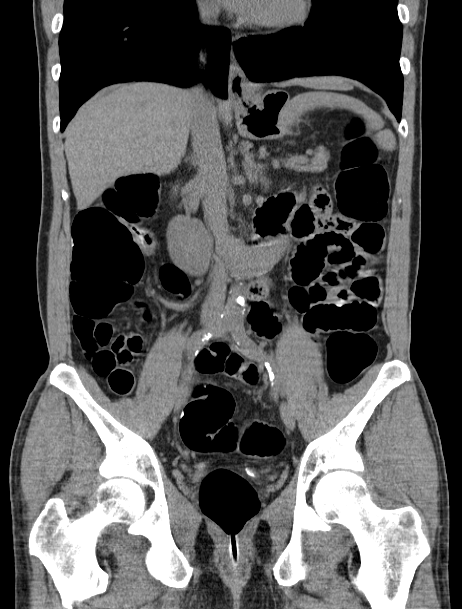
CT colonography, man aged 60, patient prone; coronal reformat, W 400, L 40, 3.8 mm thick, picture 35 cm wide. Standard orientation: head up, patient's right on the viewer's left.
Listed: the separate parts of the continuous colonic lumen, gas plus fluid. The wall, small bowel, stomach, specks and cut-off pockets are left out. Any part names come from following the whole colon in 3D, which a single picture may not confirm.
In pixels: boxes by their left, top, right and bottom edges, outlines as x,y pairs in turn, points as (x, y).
8 separate pieces of colon lumen.
1. Loop of colon, on the patient's right: (l=71, t=209, r=143, b=317); 4.5 cm wide; gas only.
2. Loop of colon, on the patient's right: outline (149,175,154,177,157,185,154,189,155,203,152,206,153,208,149,210,150,213,140,214,130,207,127,209,134,215,134,219,131,221,124,216,126,209,121,214,120,211,114,211,108,206,105,194,113,191,119,196,120,192,116,187,118,181,121,179,126,180,127,177,131,176,145,176,146,179); 2.5 cm wide; gas-filled, no fluid.
3. Loop of colon, near the midline: (l=180, t=387, r=234, b=449); 2.3 cm wide; no fluid.
4. Rectum, near the midline: (l=201, t=471, r=258, b=531); 3.4 cm wide; filled with gas.
5. Loop of colon, on the patient's left: (l=243, t=423, r=282, b=455); 2.0 cm wide; filled with gas.
6. Loop of colon, on the patient's left: (l=328, t=333, r=375, b=381); 2.9 cm wide; filled with gas.
7. Loop of colon, on the patient's left: (l=336, t=166, r=387, b=219); 2.5 cm wide; filled with gas.
8. Loop of colon, on the patient's left: (l=343, t=140, r=375, b=167); 1.8 cm wide; gas only.